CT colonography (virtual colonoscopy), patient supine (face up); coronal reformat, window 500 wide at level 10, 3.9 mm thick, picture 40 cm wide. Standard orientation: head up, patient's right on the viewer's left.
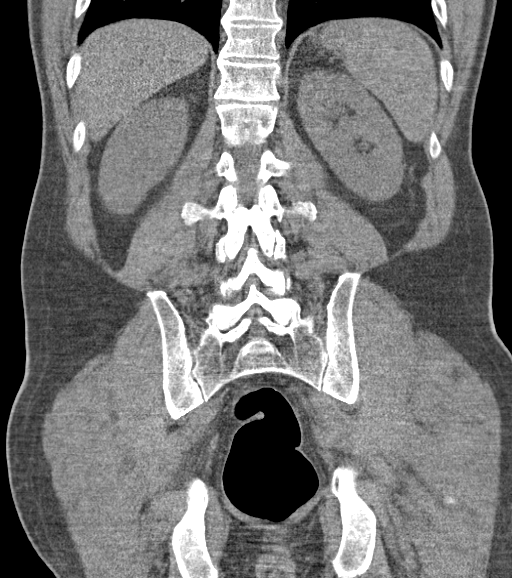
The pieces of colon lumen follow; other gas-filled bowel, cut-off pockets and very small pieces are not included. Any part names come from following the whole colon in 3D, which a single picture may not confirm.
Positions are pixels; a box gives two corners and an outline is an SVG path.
Colon lumen: one piece.
1. Rectum near the sigmoid colon, near the midline: x1=224 y1=388 x2=317 y2=519; 6.2 cm wide; no fluid.